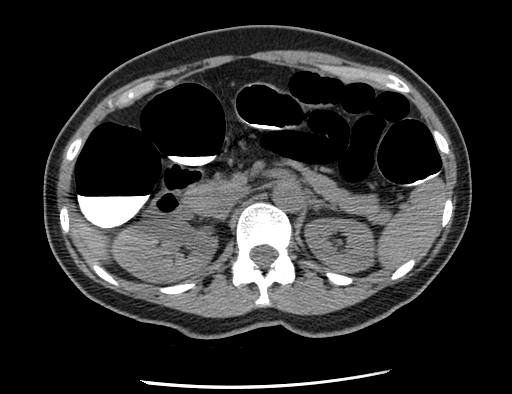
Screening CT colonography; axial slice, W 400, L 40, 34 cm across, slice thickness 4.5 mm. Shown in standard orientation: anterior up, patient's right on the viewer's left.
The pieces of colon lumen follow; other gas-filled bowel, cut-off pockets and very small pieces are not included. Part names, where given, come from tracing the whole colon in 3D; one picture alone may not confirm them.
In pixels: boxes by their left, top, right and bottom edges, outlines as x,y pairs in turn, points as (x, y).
The fluid lies against the posterior wall of the bowel, so the patient is supine (lying on the back).
Height: about 14 cm above the iliac crests. The open lumen of the colon shows in 4 places.
| Part | Side | Place | Width | Content |
| --- | --- | --- | --- | --- |
| ascending colon | on the patient's right | (l=76, t=124, r=159, b=227) | 4.9 cm | fluid fills about 25%, tagged bright, near 1080 HU, up to 23 mm deep, fluid at (l=79, t=194, r=148, b=227) |
| transverse colon near the right colic (hepatic) flexure | on the patient's right | (l=142, t=84, r=223, b=164) | 4.8 cm | 5% of it is fluid, tagged (1450 HU), up to 7 mm deep, fluid at (l=170, t=155, r=213, b=164) |
| transverse colon | near the midline | (l=238, t=86, r=298, b=128) | 2.6 cm | 5% of it is fluid, tagged bright, near 970 HU, up to 4 mm deep, fluid at (l=249, t=123, r=271, b=128) |
| descending colon | on the patient's left | (l=379, t=121, r=440, b=182) | 3.6 cm | gas, with bright residue at its wall |